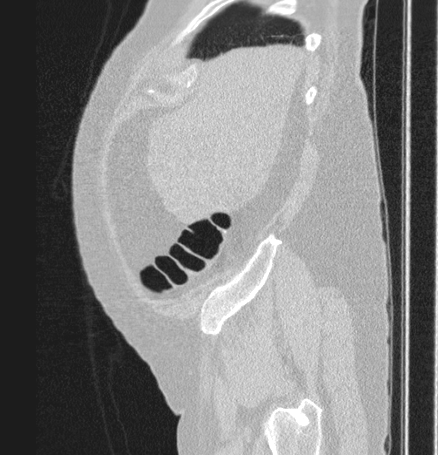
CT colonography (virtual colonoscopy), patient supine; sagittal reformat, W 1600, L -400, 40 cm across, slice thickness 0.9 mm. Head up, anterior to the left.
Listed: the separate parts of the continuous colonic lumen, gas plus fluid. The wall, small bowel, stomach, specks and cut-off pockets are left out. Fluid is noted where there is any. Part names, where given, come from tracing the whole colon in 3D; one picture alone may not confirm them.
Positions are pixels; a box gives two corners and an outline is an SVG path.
The plane lies 14 cm right of the midline. The open lumen of the colon shows in 5 places.
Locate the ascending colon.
Ascending colon near the cecum, outline M176 244L188 254L203 261V267L198 270L187 267L170 254L171 248Z, 1.2 cm wide; outline M207 220L215 227L221 236L215 254L208 258L194 252L179 241L184 230L192 234L195 232L189 226L196 222Z, 2.5 cm wide; x1=212 y1=214 x2=229 y2=227, 1.2 cm wide.
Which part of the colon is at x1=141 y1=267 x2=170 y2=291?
Cecum, 1.8 cm wide.
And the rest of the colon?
Cecum near the ascending colon, outline M159 256H167L171 259L177 267L186 275L185 281L182 283H176L171 279L168 274L158 267L156 263V258Z, 1.3 cm wide.